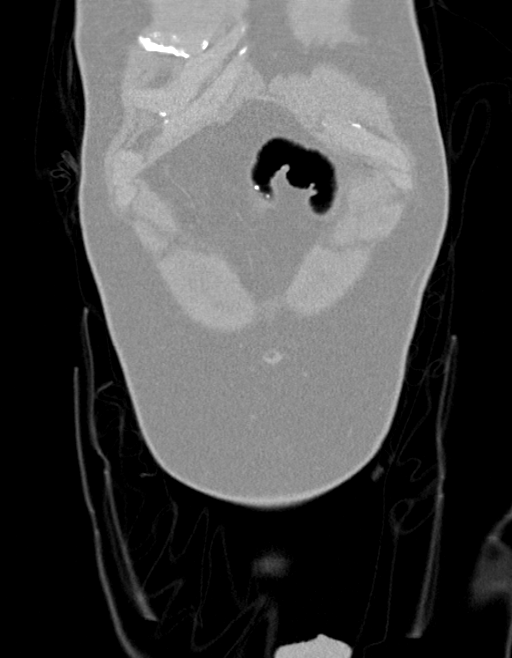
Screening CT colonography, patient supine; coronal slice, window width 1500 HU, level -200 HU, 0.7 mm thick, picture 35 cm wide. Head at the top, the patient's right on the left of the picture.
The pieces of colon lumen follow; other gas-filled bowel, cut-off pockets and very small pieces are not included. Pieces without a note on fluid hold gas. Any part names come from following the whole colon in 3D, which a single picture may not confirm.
Positions are pixels; a box gives two corners and an outline is an SVG path.
One piece of colon lumen.
1. Transverse colon, on the patient's left: outline M275 139L317 153L330 165L332 191L328 206L318 211L312 204L311 197L318 193L314 182L306 187L290 183L287 177L290 169L288 163H283L269 177L265 185L268 191L261 189L253 177L254 171L263 147Z; 2.2 cm wide.